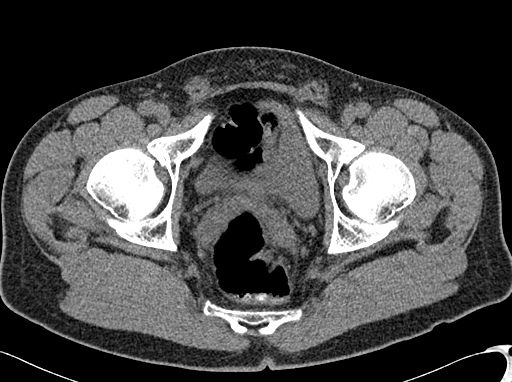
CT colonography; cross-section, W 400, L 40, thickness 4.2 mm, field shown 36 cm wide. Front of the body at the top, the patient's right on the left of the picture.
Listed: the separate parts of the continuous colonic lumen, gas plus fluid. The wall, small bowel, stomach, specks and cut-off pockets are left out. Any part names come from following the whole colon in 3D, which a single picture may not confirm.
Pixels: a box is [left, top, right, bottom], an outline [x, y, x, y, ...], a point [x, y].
Position: supine (lying on the back), as the fluid layers on the back side.
Height: about 14 cm below the top of the iliac crests. The open lumen of the colon shows in one place.
1. Rectum, near the midline: outline [245, 218, 256, 225, 260, 238, 259, 245, 246, 255, 246, 259, 251, 264, 257, 261, 262, 263, 260, 274, 266, 280, 277, 269, 281, 269, 285, 278, 287, 291, 277, 290, 278, 296, 265, 302, 252, 302, 235, 294, 236, 290, 224, 289, 218, 274, 218, 247, 230, 226]; 2.5 cm wide; about 10% fluid, not tagged, about 80 HU, up to 8 mm deep, fluid at [235, 291, 278, 302].